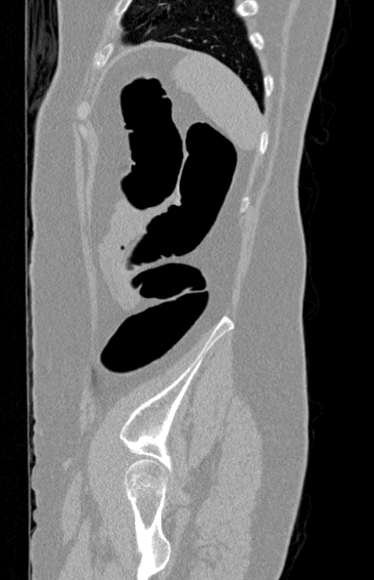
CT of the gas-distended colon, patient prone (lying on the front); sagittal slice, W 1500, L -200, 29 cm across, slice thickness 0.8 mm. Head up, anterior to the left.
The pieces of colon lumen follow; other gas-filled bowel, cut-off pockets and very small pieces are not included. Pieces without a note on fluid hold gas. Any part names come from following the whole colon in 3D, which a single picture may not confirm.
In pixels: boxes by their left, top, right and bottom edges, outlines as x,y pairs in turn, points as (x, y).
The plane lies 11 cm left of the midline. Colon lumen: 4 pieces.
Descending colon near the sigmoid colon at outline (206,291,206,303,201,313,162,355,125,371,109,369,102,362,104,348,125,320,183,295): 3.8 cm wide. Transverse colon near the left colic (splenic) flexure at (l=121, t=79, r=182, b=208): 3.9 cm wide. Descending colon at outline (196,123,205,123,221,134,235,152,234,169,222,203,208,231,191,250,132,262,133,252,148,233,152,219,166,213,170,206,182,204,180,180,190,154,186,138): 3.8 cm wide. Descending colon at (l=132, t=263, r=204, b=298): 2.5 cm wide.